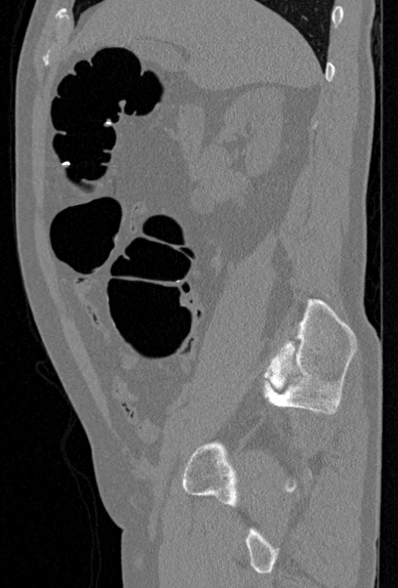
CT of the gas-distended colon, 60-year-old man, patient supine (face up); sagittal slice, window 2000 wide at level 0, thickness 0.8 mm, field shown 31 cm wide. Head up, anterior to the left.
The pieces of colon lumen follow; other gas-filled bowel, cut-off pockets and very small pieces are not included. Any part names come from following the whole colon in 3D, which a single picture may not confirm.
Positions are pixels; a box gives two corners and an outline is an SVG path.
The plane lies 7 cm right of the midline. The open lumen of the colon shows in 5 places.
1. Transverse colon: x1=50 y1=198 x2=121 y2=273; 4.7 cm wide; gas-filled, no fluid.
2. Transverse colon running into the right colic (hepatic) flexure: outline M105 48L131 52L139 62V75L151 72L161 86V93L145 114L138 115L136 110L127 114L126 99L117 102V120L113 122L107 117L102 123L111 127L115 135L111 149L102 150L110 156L99 164L106 167L103 174L95 179L82 177L76 182L67 174L71 163L61 162L53 145L56 134L67 132L53 124L52 101L61 97L58 87L62 80L77 74V62L85 60L92 67V58Z; 4.2 cm wide; gas, with bright residue at its wall.
3. Cecum: x1=108 y1=279 x2=190 y2=357; 5.1 cm wide; gas-filled, no fluid.
4. Cecum near the ascending colon: x1=111 y1=238 x2=189 y2=280; 2.9 cm wide; no fluid.
5. Ascending colon near the cecum: x1=143 y1=215 x2=183 y2=244; 1.9 cm wide; no fluid.